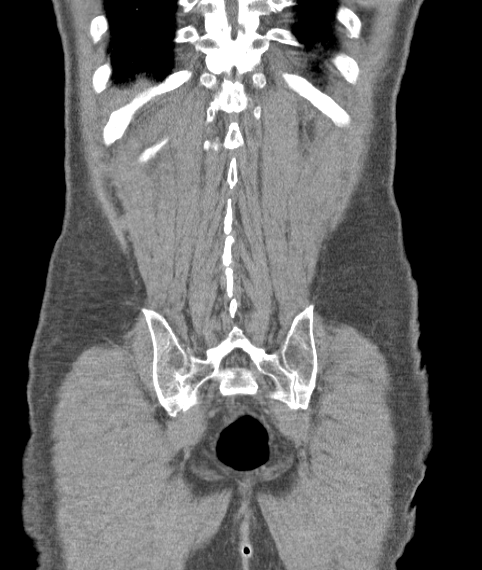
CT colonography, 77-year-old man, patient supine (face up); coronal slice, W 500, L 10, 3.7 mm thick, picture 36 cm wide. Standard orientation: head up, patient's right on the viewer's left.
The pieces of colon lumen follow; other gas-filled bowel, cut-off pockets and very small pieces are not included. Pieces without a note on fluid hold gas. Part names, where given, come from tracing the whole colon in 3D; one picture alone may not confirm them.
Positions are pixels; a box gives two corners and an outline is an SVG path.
One piece of colon lumen.
1. Rectum, near the midline: x1=219 y1=420 x2=265 y2=468; 3.1 cm wide.